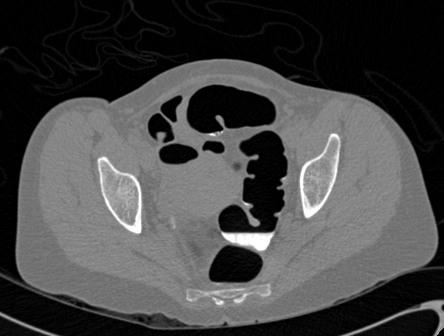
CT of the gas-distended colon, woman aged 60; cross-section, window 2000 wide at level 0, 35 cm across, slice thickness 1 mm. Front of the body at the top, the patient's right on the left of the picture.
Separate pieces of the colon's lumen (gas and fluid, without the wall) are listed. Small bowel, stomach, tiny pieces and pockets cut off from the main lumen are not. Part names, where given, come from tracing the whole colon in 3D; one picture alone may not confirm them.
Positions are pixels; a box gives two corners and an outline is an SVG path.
Patient supine (lying on the back): fluid settles along the back wall.
Level: about 10 cm below the iliac crests. 3 separate pieces of colon lumen.
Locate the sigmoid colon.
Across the midline, x1=187 y1=85 x2=274 y2=132, 2.8 cm wide, gas, with bright residue at its wall; on the patient's left, outline M265 131L273 132L280 139L286 170L279 178L281 183L275 187L283 191V205L273 213L277 218L272 236L265 249L257 250L226 239L221 233L219 217L226 208L237 206L250 226L256 228L261 224L250 211L254 205L243 199L244 180L255 177L247 171L248 164L259 155H248L240 146Z, 2.4 cm wide, fluid fills about 15%, tagged (1220 HU), up to 16 mm deep, fluid at x1=221 y1=230 x2=273 y2=250.
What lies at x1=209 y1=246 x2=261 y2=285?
Upper rectum or lowest sigmoid colon, 2.7 cm wide, almost all gas.